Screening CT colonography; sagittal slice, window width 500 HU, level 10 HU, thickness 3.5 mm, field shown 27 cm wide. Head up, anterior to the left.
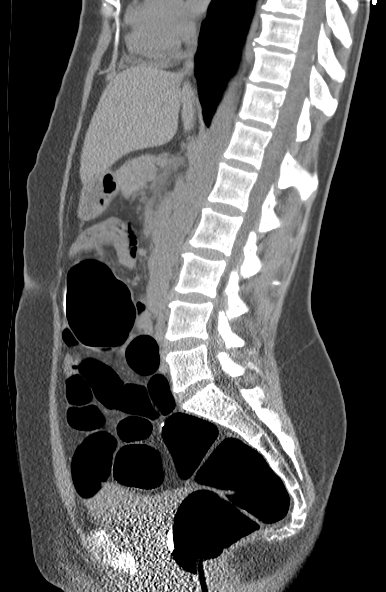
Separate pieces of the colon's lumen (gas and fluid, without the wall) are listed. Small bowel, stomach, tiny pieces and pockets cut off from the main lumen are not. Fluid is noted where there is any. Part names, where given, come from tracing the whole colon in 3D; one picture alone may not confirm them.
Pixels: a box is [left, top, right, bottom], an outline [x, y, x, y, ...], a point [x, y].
The fluid lies against the anterior wall of the bowel, so the patient is prone (face down).
The plane lies in the midline. The open lumen of the colon shows in 5 places.
1. Transverse colon: [63, 261, 134, 345]; 4.5 cm wide; under 5% fluid, tagged bright, near 390 HU, up to 3 mm deep, fluid at [63, 291, 67, 307].
2. Sigmoid colon: [114, 445, 161, 488]; 2.9 cm wide.
3. Sigmoid colon: outline [177, 413, 205, 421, 216, 428, 214, 438, 188, 476, 183, 476, 179, 472, 163, 436, 163, 427, 167, 419]; 3.0 cm wide.
4. Rectum: outline [200, 491, 210, 492, 257, 527, 223, 546, 216, 556, 204, 558, 202, 547, 198, 547, 193, 572, 180, 565, 174, 553, 169, 552, 167, 542, 171, 524, 175, 525, 181, 505]; 3.7 cm wide; fluid fills about 5%, contrast-tagged, about 700 HU, up to 6 mm deep, fluid at [167, 524, 175, 552].
5. Upper rectum or lowest sigmoid colon: outline [230, 439, 257, 452, 281, 482, 288, 498, 286, 512, 281, 518, 264, 520, 229, 498, 238, 493, 233, 487, 216, 486, 197, 479, 200, 469, 215, 450]; 3.1 cm wide.